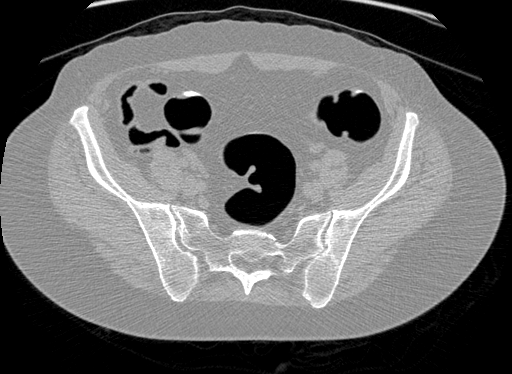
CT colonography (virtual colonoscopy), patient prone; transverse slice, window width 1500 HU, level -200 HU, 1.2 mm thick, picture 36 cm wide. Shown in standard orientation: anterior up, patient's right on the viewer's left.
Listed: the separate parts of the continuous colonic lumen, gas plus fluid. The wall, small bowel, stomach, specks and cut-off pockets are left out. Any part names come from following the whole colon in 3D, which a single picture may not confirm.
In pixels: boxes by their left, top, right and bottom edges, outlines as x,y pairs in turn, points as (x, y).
The slice lies about 5 cm below the iliac crests. Colon lumen: 4 pieces.
Sigmoid colon, on the patient's right, at (l=164, t=91, r=210, b=129): 2.5 cm wide, fluid fills about 10%, tagged (800 HU), up to 6 mm deep, fluid at (l=177, t=91, r=200, b=99). Sigmoid colon, on the patient's right, at (l=181, t=135, r=198, b=142): 0.4 cm wide, gas-filled, no fluid. Sigmoid colon near the rectum, near the midline, at (l=224, t=135, r=294, b=224): 2.8 cm wide, filled with gas. Sigmoid colon, on the patient's left, at (l=318, t=91, r=379, b=140): 2.7 cm wide, gas-filled, no fluid.